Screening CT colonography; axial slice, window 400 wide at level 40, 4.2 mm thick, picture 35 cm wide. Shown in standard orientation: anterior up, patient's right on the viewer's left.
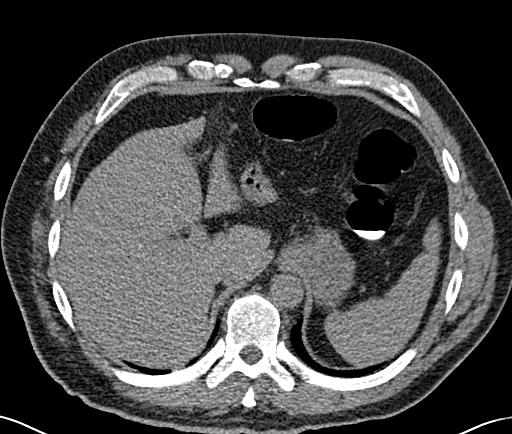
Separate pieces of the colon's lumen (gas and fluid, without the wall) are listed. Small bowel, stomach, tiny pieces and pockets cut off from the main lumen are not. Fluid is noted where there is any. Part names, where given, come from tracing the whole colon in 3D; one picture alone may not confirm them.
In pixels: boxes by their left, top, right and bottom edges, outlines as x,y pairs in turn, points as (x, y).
The fluid lies against the back wall of the bowel, so the patient is supine (lying on the back).
Height: about 20 cm above the iliac crests. Colon lumen: 3 pieces.
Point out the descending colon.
On the patient's left, (l=348, t=203, r=390, b=238), 2.1 cm wide, 20% of it is fluid, contrast-tagged, about 810 HU, up to 8 mm deep, fluid at (l=355, t=228, r=383, b=238).
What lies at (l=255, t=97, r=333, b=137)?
Transverse colon, 2.8 cm wide.
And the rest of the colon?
Splenic flexure, on the patient's left, (l=358, t=131, r=411, b=182), 2.6 cm wide.